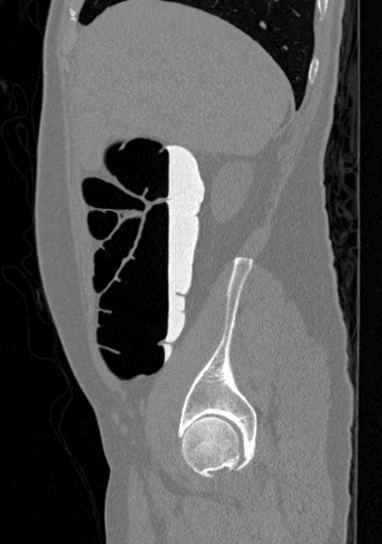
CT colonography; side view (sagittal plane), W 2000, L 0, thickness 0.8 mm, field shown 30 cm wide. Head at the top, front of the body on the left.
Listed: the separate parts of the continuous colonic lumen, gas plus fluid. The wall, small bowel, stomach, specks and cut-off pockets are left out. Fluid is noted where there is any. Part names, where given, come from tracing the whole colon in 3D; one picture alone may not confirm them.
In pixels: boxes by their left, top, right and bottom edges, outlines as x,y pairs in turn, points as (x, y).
The fluid lies against the back wall of the bowel, so the patient is supine.
The plane lies 9 cm right of the midline. The open lumen of the colon shows in one place.
1. Loop of colon: outline (137,138,160,143,159,154,166,147,188,150,197,162,204,196,196,214,199,232,191,284,183,296,183,327,170,344,165,364,149,374,122,378,110,369,100,348,121,352,97,339,101,326,99,311,112,312,100,307,100,298,115,281,121,281,120,271,130,259,135,259,133,254,147,213,154,205,166,202,160,196,153,200,145,198,148,186,139,195,132,192,107,167,105,158,112,145,120,143,117,150,121,151); 5.6 cm wide; about 35% fluid, tagged (840 HU), up to 37 mm deep, fluid at (l=158, t=147, r=204, b=364).